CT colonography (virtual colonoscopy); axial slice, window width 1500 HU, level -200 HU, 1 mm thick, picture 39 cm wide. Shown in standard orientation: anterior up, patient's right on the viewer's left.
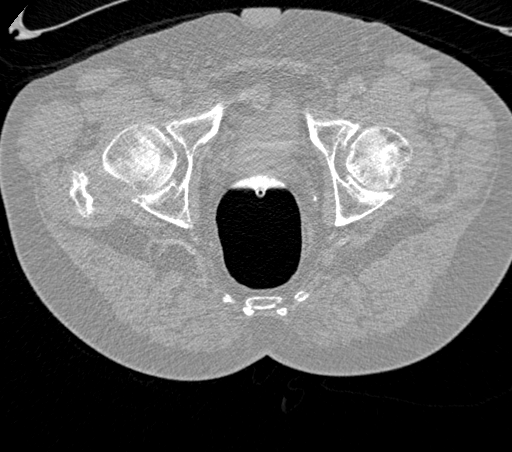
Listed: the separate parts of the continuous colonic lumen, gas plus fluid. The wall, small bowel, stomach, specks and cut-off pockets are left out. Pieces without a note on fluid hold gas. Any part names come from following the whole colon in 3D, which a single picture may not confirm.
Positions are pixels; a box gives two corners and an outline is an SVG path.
Patient prone: fluid settles along the front wall.
Height: about 14 cm below the top of the iliac crests. One piece of colon lumen.
1. Colon, near the midline: x1=216 y1=175 x2=300 y2=288; 6.0 cm wide; 5% of it is fluid, tagged bright, near 590 HU, up to 13 mm deep, fluid at x1=231 y1=175 x2=257 y2=191 and x1=264 y1=175 x2=287 y2=190.